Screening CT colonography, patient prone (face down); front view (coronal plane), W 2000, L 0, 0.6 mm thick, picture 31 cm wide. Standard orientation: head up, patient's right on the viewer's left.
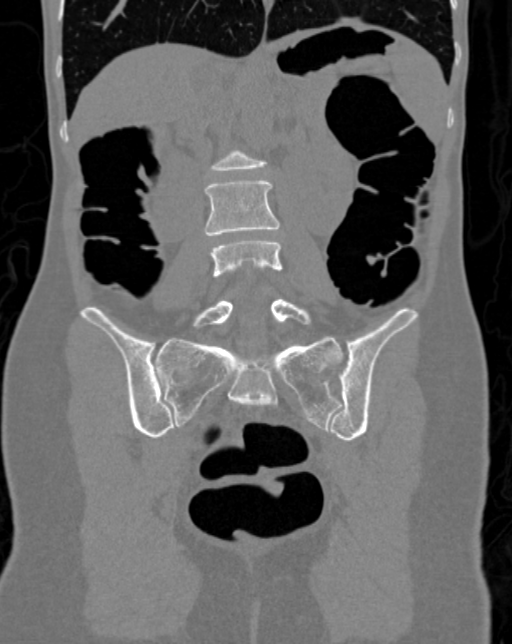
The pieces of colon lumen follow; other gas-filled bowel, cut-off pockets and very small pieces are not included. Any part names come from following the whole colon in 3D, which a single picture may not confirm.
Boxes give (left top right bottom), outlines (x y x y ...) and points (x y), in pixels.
The open lumen of the colon shows in 4 places.
1. Stretch from the right colic (hepatic) flexure to the upper cecum or lowest ascending colon, on the patient's right: (80 127 161 295); 3.3 cm wide; gas-filled, no fluid.
2. Rectum near the sigmoid colon, across the midline: (189 472 322 539); 2.7 cm wide; gas-filled, no fluid.
3. Sigmoid colon, across the midline: outline (249 423 290 428 305 443 306 457 283 466 259 464 252 474 230 472 218 477 203 476 201 465 210 455 228 448 245 449 243 435); 2.4 cm wide; gas-filled, no fluid.
4. Descending colon near the splenic flexure, on the patient's left: outline (356 75 386 84 413 120 398 136 418 127 434 152 430 175 422 177 413 196 402 197 412 206 412 225 402 224 411 233 409 242 395 240 397 247 389 252 364 256 369 266 382 259 379 275 385 278 393 254 403 248 417 254 413 280 378 305 371 305 373 298 358 303 344 297 327 265 328 246 355 191 379 193 359 180 360 167 399 153 357 158 330 128 328 99 343 77); 4.2 cm wide; gas-filled, no fluid.